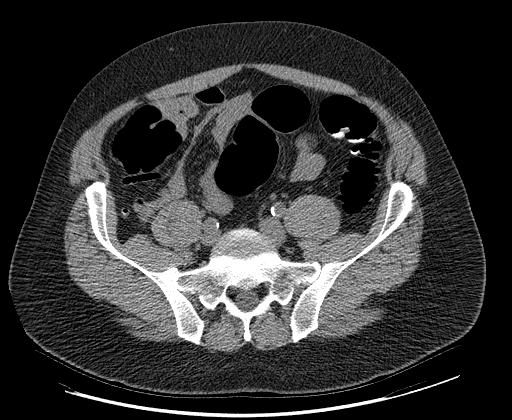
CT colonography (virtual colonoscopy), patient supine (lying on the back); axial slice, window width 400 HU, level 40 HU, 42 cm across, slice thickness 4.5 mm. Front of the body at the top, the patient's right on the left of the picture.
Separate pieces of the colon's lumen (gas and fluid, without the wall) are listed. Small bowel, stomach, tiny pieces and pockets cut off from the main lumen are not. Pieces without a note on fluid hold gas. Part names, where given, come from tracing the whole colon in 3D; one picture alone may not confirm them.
Pixels: a box is [left, top, right, bottom], an outline [x, y, x, y, ...], a point [x, y].
The slice lies about 5 cm below the top of the iliac crests. 5 separate pieces of colon lumen.
Cecum, on the patient's right, at outline [145, 108, 154, 109, 159, 116, 147, 124, 148, 130, 154, 130, 160, 123, 166, 121, 173, 126, 173, 132, 180, 139, 171, 151, 150, 168, 145, 170, 140, 163, 136, 170, 130, 171, 115, 150, 116, 141]: 3.1 cm wide. Sigmoid colon, near the midline, at [217, 117, 277, 192]: 3.6 cm wide. Sigmoid colon, on the patient's left, at [254, 86, 308, 130]: 3.4 cm wide. Sigmoid colon, on the patient's left, at [320, 96, 374, 137]: 2.5 cm wide, gas, with bright residue at its wall. Sigmoid-descending junction, on the patient's left, at outline [355, 158, 370, 162, 371, 168, 375, 170, 369, 175, 375, 179, 369, 182, 370, 185, 373, 185, 371, 190, 366, 193, 369, 197, 364, 199, 358, 205, 359, 207, 357, 209, 350, 209, 347, 206, 351, 203, 342, 199, 342, 197, 347, 198, 350, 196, 346, 192, 342, 192, 342, 185, 347, 183, 343, 178, 346, 173, 353, 174, 356, 171, 351, 168, 351, 161]: 1.9 cm wide.